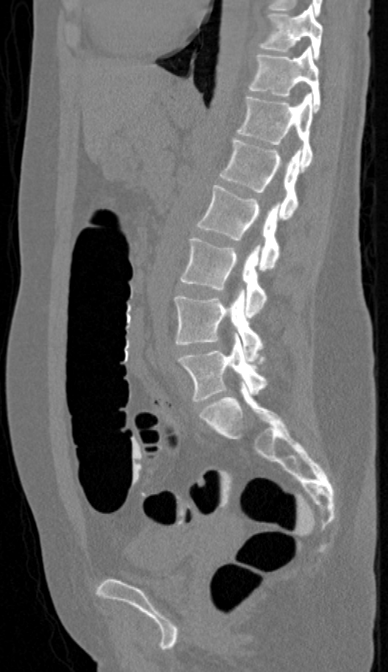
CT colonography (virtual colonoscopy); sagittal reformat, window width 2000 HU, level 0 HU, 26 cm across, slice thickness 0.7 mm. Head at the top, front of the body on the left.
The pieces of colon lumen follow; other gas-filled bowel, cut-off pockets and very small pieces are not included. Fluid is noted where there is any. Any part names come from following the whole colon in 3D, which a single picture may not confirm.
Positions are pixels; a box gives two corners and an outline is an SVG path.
The fluid lies against the back wall of the bowel, so the patient is supine (face up).
The plane lies 1 cm left of the midline. Colon lumen: 7 pieces.
1. Transverse colon: x1=66 y1=211 x2=141 y2=513; 3.9 cm wide; under 5% fluid, tagged bright, near 570 HU, up to 8 mm deep, fluid at x1=130 y1=436 x2=141 y2=481.
2. Sigmoid colon: x1=136 y1=414 x2=157 y2=443; 1.0 cm wide.
3. Sigmoid colon: x1=144 y1=491 x2=175 y2=523; 1.8 cm wide.
4. Sigmoid colon: outline M210 470L216 472L215 474L218 482H228V502L226 507H215L209 513H203L192 498L190 491L195 484L198 488L206 486L207 481L204 475Z; 1.8 cm wide; 25% of it is fluid, tagged bright, near 390 HU, up to 9 mm deep, fluid at x1=216 y1=482 x2=228 y2=507.
5. Rectum: outline M226 564L242 567L261 578L257 586L227 611L217 607L211 590V582L215 573Z; 2.5 cm wide.
6. Rectum: x1=237 y1=532 x2=302 y2=571; 2.5 cm wide; 5% of it is fluid, up to 6 mm deep, fluid at x1=294 y1=538 x2=302 y2=555.
7. Upper rectum or lowest sigmoid colon: outline M256 478L273 482L285 494H299L304 497L313 511L315 526L297 528L293 525L292 529H288L277 522L256 520L249 516L243 510L241 496L249 482Z; 2.7 cm wide; 25% of it is fluid, tagged bright, near 330 HU, up to 16 mm deep, fluid at x1=293 y1=494 x2=316 y2=528.